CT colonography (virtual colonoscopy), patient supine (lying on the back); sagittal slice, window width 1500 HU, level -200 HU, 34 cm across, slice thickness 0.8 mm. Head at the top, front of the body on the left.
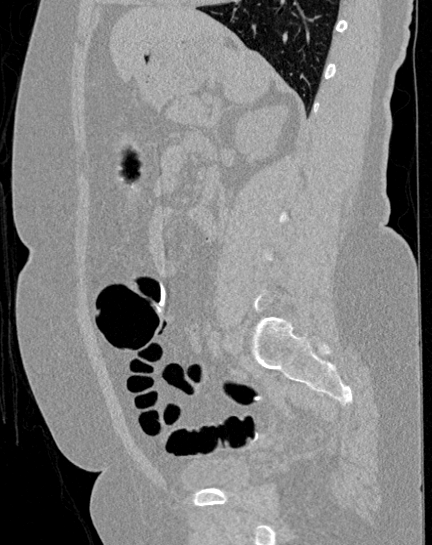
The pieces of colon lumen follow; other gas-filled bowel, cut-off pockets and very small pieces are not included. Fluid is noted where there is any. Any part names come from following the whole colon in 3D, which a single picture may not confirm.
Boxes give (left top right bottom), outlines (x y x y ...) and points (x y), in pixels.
The plane lies 4 cm left of the midline. The open lumen of the colon shows in 5 places.
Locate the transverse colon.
(96 285 162 348), 4.2 cm wide, a little fluid, up to 6 mm deep, fluid at (155 307 162 316); (123 155 139 178), 0.9 cm wide; outline (141 278 151 279 162 286 164 291 164 299 162 304 159 304 158 301 156 301 151 296 141 291 139 288 140 286 137 282 137 280), 1.3 cm wide, about 20% fluid, contrast-tagged, about 890 HU, up to 5 mm deep, fluid at (159 285 164 304).
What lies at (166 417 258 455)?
Sigmoid colon, 2.0 cm wide, under 5% fluid, contrast-tagged, about 340 HU, up to 5 mm deep, fluid at (253 431 258 438).
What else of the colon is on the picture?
Upper rectum or lowest sigmoid colon, (225 384 255 404), 1.4 cm wide.